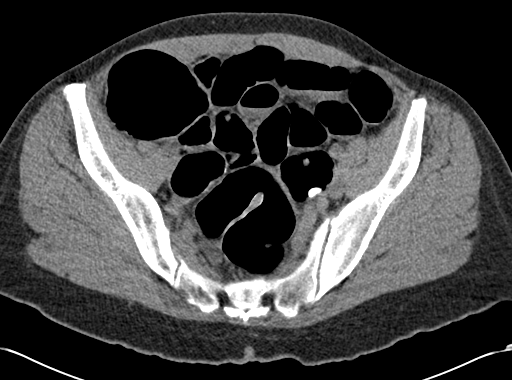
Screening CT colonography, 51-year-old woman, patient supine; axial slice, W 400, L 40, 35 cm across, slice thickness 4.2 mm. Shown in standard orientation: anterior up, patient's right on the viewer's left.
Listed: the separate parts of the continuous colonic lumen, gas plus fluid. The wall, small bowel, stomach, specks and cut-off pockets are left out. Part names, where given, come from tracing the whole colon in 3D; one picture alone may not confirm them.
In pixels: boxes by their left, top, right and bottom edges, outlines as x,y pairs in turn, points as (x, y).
Level: about 9 cm below the top of the iliac crests. The open lumen of the colon shows in 6 places.
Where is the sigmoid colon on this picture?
On the patient's right, (l=172, t=154, r=222, b=192), 2.2 cm wide, no fluid; near the midline, outline (250,169,262,172,267,178,266,181,242,210,230,218,220,231,212,234,205,230,197,215,200,203,228,176), 2.3 cm wide, no fluid; near the midline, outline (267,194,280,197,286,202,293,225,284,239,267,239,262,244,265,251,277,248,280,253,277,259,266,268,251,268,230,258,223,247,224,240,234,225,262,205), 2.6 cm wide, no fluid; on the patient's left, outline (313,153,323,153,329,159,330,163,324,160,322,165,326,171,331,173,330,178,323,186,313,184,307,189,309,191,307,190,306,194,300,193,297,198,284,177,282,165,288,160,294,159,300,164,299,172,302,173,309,168,312,161,309,155), 1.3 cm wide, gas, with bright residue at its wall; on the patient's left, (l=352, t=72, r=389, b=121), 2.4 cm wide, gas only.
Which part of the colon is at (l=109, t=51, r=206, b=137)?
Cecum, 5.7 cm wide, gas-filled, no fluid.